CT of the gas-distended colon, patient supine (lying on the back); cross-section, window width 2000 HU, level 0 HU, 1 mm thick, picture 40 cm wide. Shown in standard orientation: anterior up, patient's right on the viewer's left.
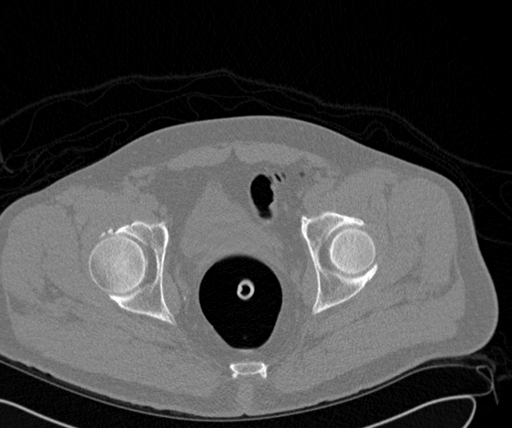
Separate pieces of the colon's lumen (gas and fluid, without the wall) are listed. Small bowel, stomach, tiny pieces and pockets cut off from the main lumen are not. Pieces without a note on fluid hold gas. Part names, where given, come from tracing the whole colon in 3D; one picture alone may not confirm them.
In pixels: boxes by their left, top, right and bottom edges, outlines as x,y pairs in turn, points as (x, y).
The slice lies about 14 cm below the top of the iliac crests. The open lumen of the colon shows in 2 places.
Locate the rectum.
Near the midline, (l=199, t=257, r=281, b=347) (without the non-lumen island at outline (243,277,249,278,255,285,254,294,247,301,241,300,235,293,236,286)), 3.6 cm wide, gas, with bright residue at its wall.
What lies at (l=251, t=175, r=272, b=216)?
Sigmoid colon, 1.5 cm wide.